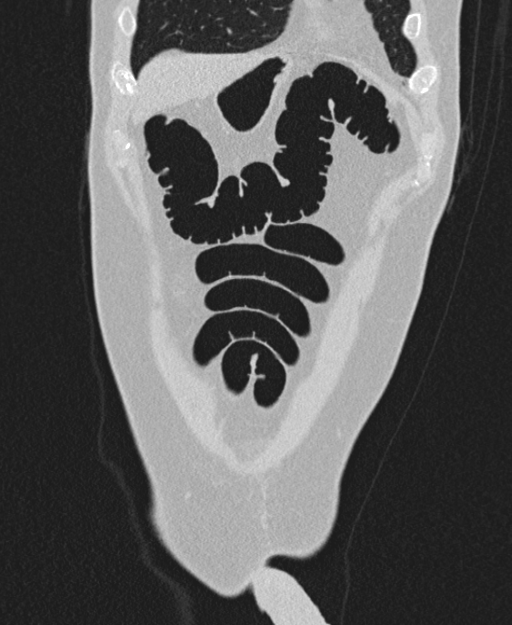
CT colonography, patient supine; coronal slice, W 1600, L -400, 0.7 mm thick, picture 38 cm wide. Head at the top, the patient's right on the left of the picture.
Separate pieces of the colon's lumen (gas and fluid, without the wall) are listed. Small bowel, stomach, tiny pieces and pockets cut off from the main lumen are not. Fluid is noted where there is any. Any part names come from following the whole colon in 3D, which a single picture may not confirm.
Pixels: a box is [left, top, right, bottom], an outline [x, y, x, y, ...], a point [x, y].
The open lumen of the colon shows in one place.
1. Transverse colon running into the right colic (hepatic) flexure, across the midline: outline [324, 63, 351, 70, 357, 85, 365, 82, 363, 94, 369, 86, 377, 89, 398, 133, 396, 147, 389, 151, 388, 142, 382, 152, 372, 151, 364, 143, 367, 135, 360, 138, 359, 129, 352, 134, 347, 128, 351, 115, 343, 122, 335, 118, 329, 97, 331, 118, 320, 114, 319, 119, 332, 123, 332, 133, 317, 138, 329, 144, 325, 154, 331, 162, 318, 171, 326, 180, 318, 208, 309, 215, 300, 208, 298, 219, 284, 222, 273, 221, 266, 210, 260, 230, 255, 224, 246, 233, 243, 224, 240, 234, 233, 231, 215, 243, 195, 243, 190, 234, 176, 233, 174, 218, 167, 216, 171, 208, 163, 203, 173, 185, 159, 181, 170, 168, 151, 168, 146, 123, 158, 115, 165, 125, 180, 120, 208, 143, 216, 184, 194, 205, 211, 209, 231, 176, 242, 197, 248, 183, 241, 173, 253, 163, 269, 166, 284, 188, 291, 182, 274, 164, 287, 147, 276, 139, 277, 122, 294, 81, 312, 78]; 3.5 cm wide.